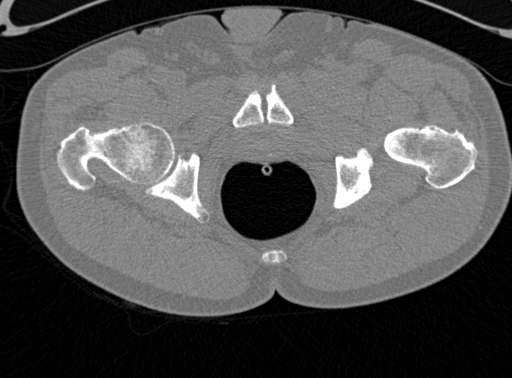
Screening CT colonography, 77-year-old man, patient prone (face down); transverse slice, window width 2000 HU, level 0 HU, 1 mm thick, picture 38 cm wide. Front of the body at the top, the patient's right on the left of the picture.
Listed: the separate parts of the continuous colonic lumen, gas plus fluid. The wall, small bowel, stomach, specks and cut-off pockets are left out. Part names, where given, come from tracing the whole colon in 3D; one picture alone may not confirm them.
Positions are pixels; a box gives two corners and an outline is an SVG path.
The slice lies about 17 cm below the iliac crests. Colon lumen: one piece.
1. Rectum, near the midline: x1=221 y1=162 x2=315 y2=239; 4.7 cm wide; filled with gas.